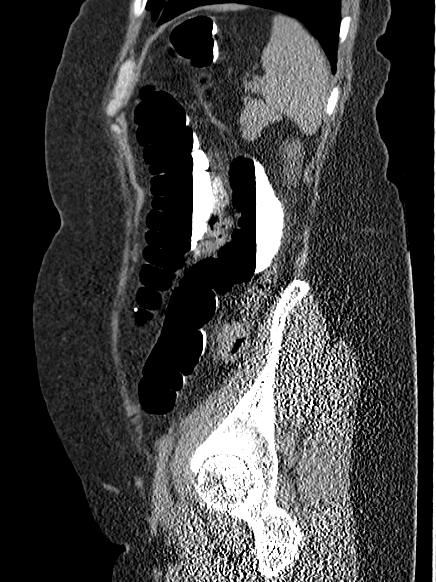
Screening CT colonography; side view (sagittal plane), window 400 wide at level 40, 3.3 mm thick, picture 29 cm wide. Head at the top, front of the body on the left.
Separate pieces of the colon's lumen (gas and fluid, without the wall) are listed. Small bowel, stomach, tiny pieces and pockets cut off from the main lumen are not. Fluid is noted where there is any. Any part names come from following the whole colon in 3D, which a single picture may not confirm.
Pixels: a box is [left, top, right, bottom], an outline [x, y, x, y, ...], a point [x, y].
Position: supine (lying on the back), as the fluid layers on the posterior side.
The plane lies 9 cm left of the midline. Colon lumen: 5 pieces.
Transverse colon at outline [159, 92, 166, 93, 182, 109, 183, 126, 195, 133, 197, 149, 207, 160, 204, 171, 210, 184, 211, 209, 204, 231, 192, 249, 181, 252, 175, 268, 158, 265, 146, 257, 149, 247, 167, 250, 147, 239, 148, 233, 164, 232, 149, 226, 148, 217, 154, 211, 162, 215, 165, 212, 153, 205, 155, 199, 164, 200, 167, 195, 152, 191, 157, 187, 152, 179, 162, 178, 167, 172, 152, 171, 159, 159, 146, 160, 145, 149, 153, 143, 143, 144, 139, 140, 137, 108]: 3.0 cm wide, fluid fills about 20%, contrast-tagged, about 1980 HU, up to 16 mm deep, fluid at [188, 133, 211, 250]. Descending colon near the sigmoid colon at outline [246, 160, 261, 167, 279, 202, 278, 245, 268, 265, 260, 271, 233, 280, 220, 292, 209, 287, 214, 306, 209, 317, 194, 329, 201, 336, 197, 360, 185, 374, 181, 369, 175, 372, 181, 377, 181, 385, 166, 388, 168, 393, 174, 393, 170, 408, 163, 412, 148, 409, 140, 387, 147, 361, 163, 335, 173, 293, 197, 264, 209, 259, 218, 261, 220, 251, 234, 242, 236, 230, 244, 228, 239, 225, 244, 212, 235, 204, 232, 175, 234, 166]: 2.8 cm wide, fluid fills about 20%, contrast-tagged, about 1350 HU, up to 20 mm deep, fluid at [252, 161, 281, 272]. Transverse colon at [140, 290, 157, 307]: 1.0 cm wide. Transverse colon at [142, 266, 170, 289]: 1.3 cm wide. Left colic (splenic) flexure at [171, 17, 217, 64]: 2.1 cm wide, about 10% fluid, tagged bright, near 750 HU, up to 6 mm deep, fluid at [209, 23, 217, 60].